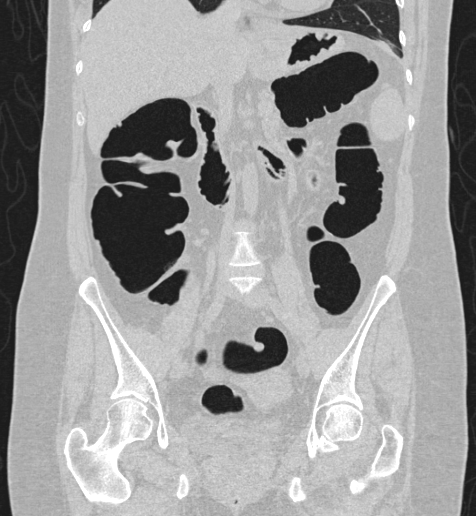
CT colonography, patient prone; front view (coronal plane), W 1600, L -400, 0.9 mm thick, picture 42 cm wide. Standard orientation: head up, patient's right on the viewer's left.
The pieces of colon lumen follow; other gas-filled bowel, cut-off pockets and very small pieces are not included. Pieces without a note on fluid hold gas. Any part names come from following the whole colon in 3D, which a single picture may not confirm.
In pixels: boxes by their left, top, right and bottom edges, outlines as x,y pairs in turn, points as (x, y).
10 separate pieces of colon lumen.
1. Ascending colon near the cecum, on the patient's right: (l=92, t=160, r=188, b=292); 5.8 cm wide.
2. Right colic (hepatic) flexure, on the patient's right: (l=101, t=98, r=196, b=159); 3.8 cm wide.
3. Cecum, on the patient's right: outline (179,270,184,271,185,276,182,284,178,289,178,296,176,300,169,304,167,302,161,303,149,297,149,293,154,288); 1.9 cm wide.
4. Sigmoid colon, near the midline: (l=202, t=386, r=242, b=412); 2.3 cm wide.
5. Sigmoid colon, near the midline: (l=224, t=328, r=286, b=372); 2.3 cm wide.
6. Splenic flexure running into the transverse colon, on the patient's left: outline (347,52,363,56,368,63,373,62,377,69,374,81,347,103,341,102,336,110,329,111,323,105,324,115,311,120,306,116,305,125,288,125,276,105,272,83); 4.0 cm wide.
7. Descending colon, on the patient's left: (l=308, t=227, r=323, b=240); 1.1 cm wide.
8. Descending colon near the sigmoid colon, on the patient's left: (l=310, t=241, r=359, b=314); 3.5 cm wide.
9. Descending colon, on the patient's left: (l=324, t=148, r=382, b=237); 3.3 cm wide.
10. Descending colon, on the patient's left: (l=338, t=124, r=369, b=146); 1.9 cm wide.